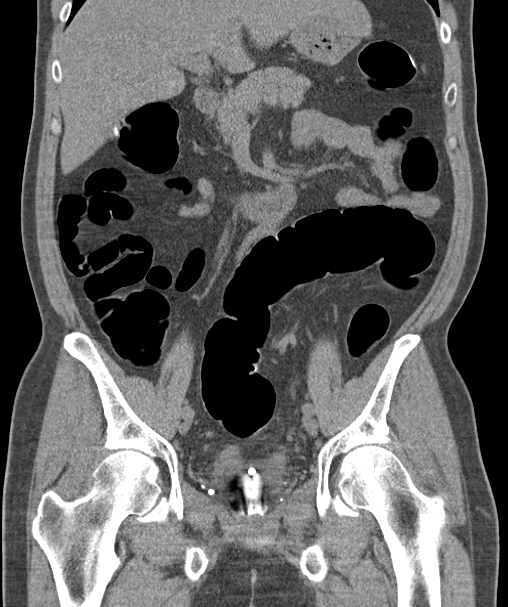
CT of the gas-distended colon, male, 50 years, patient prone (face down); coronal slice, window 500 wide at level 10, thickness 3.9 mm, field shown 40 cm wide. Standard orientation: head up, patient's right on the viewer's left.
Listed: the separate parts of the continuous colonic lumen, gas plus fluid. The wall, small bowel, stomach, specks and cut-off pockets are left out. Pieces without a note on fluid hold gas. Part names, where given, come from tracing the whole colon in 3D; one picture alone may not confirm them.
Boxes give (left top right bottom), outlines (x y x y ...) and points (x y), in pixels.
Colon lumen: 8 pieces.
| Part | Side | Place | Width |
| --- | --- | --- | --- |
| cecum | on the patient's right | outline (147 291 160 295 167 304 167 312 156 319 159 327 165 324 160 342 152 347 153 337 135 339 130 345 130 353 123 355 116 349 103 324 113 315 119 303 125 303 132 294) | 3.1 cm |
| right colic (hepatic) flexure | on the patient's right | (120 106 177 172) | 3.5 cm |
| sigmoid colon near the rectum | across the midline | outline (379 206 405 211 424 226 432 241 429 261 407 274 406 283 397 283 382 268 382 254 361 268 327 269 300 280 269 302 266 330 247 374 270 385 271 413 248 434 234 433 210 413 202 373 215 324 241 319 225 307 238 269 263 240 279 243 283 229 294 229 309 216) | 4.5 cm |
| sigmoid-descending junction | on the patient's left | (349 305 387 352) | 2.6 cm |
| splenic flexure | on the patient's left | (359 43 411 85) | 2.7 cm |
| transverse colon near the splenic flexure | on the patient's left | (383 119 401 133) | 0.9 cm |
| transverse colon near the splenic flexure | on the patient's left | (393 111 408 124) | 0.8 cm |
| descending colon | on the patient's left | (403 140 435 188) | 2.6 cm |